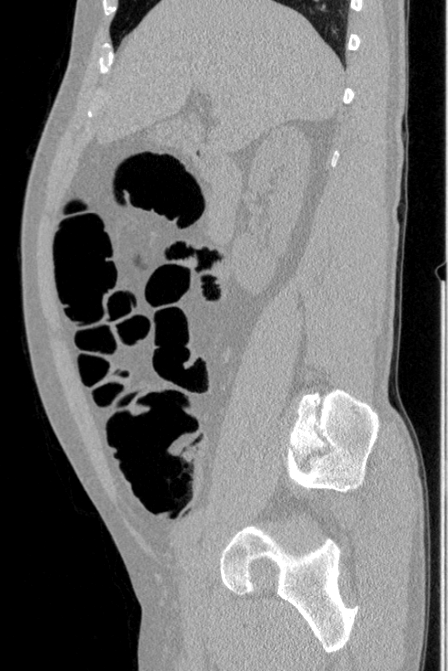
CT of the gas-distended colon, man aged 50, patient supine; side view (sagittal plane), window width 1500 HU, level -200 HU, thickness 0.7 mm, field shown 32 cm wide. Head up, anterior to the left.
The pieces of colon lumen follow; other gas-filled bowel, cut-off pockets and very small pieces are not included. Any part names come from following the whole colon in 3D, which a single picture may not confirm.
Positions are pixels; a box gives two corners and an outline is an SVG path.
The plane lies 6 cm right of the midline. 5 separate pieces of colon lumen.
| Part | Place | Width | Content |
| --- | --- | --- | --- |
| transverse colon | x1=54 y1=213 x2=116 y2=323 | 3.9 cm | gas only |
| transverse colon | x1=65 y1=201 x2=85 y2=213 | 0.7 cm | gas-filled, no fluid |
| cecum | outline M166 391L182 394L187 403L181 405V410L197 423L194 431H185L173 439L166 453L194 458L202 483L197 497L173 518L172 510L155 513L135 495L132 483L120 467L121 460L115 457L118 450L109 444L107 433V424L116 413L143 415L151 406L138 401L150 393Z | 4.0 cm | almost all gas |
| transverse colon | outline M119 291L126 292L127 294L133 296L135 302L134 304L130 299V310L126 314L111 320L108 308L109 298L115 292Z | 1.6 cm | gas-filled, no fluid |
| hepatic flexure | outline M145 152L172 157L195 181L203 203L198 218L181 227L177 223L179 215L169 219L153 208L134 205L131 194L124 188L121 191L123 202L117 199L114 183L119 167L127 159Z | 3.9 cm | filled with gas |